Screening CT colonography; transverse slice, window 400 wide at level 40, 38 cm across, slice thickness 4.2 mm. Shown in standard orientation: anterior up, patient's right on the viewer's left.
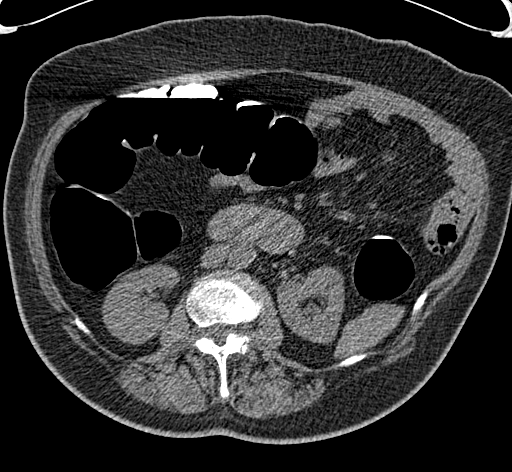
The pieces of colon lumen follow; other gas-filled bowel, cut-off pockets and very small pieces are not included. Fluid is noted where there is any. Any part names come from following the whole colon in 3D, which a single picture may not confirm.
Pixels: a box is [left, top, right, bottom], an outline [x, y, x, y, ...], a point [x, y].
Position: prone (face down), as the fluid layers on the front side.
The slice lies about 6 cm above the iliac crests. 4 separate pieces of colon lumen.
1. Colonic loop, on the patient's right: [51, 189, 135, 288]; 4.7 cm wide.
2. Colonic loop, across the midline: outline [188, 84, 213, 86, 220, 102, 234, 103, 237, 115, 242, 107, 270, 109, 272, 115, 264, 136, 284, 118, 306, 128, 311, 144, 315, 145, 308, 171, 279, 185, 259, 183, 251, 175, 256, 149, 250, 152, 244, 168, 231, 174, 202, 160, 204, 142, 195, 153, 185, 153, 181, 146, 168, 153, 158, 145, 160, 132, 155, 131, 150, 143, 137, 147, 126, 137, 118, 142, 133, 153, 134, 160, 127, 178, 114, 190, 104, 192, 59, 173, 56, 152, 60, 144, 95, 109, 124, 94]; 4.6 cm wide; 5% of it is fluid, tagged (850 HU), up to 14 mm deep, fluid at [120, 84, 219, 102].
3. Colonic loop, on the patient's right: [136, 213, 179, 257]; 2.9 cm wide.
4. Colonic loop, on the patient's left: [355, 240, 412, 297]; 4.0 cm wide; gas-filled; some tagged residue lies along the wall.